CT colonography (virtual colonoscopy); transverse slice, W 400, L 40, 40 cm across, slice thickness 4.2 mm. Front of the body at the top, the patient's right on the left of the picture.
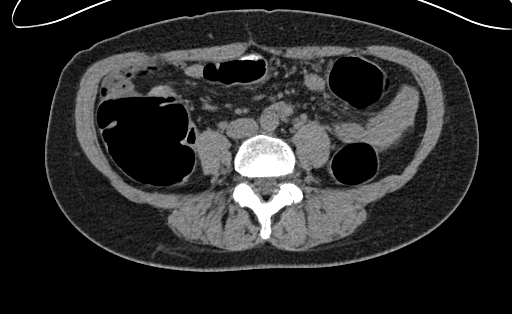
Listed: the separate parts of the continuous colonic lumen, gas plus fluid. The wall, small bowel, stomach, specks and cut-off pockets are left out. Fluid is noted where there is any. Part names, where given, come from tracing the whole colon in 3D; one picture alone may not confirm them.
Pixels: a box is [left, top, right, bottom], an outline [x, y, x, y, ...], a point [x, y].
Patient prone (lying on the front): fluid settles along the front wall.
The slice lies about 2 cm above the top of the iliac crests. The open lumen of the colon shows in 5 places.
Cecum, on the patient's right, at [98, 72, 193, 183]: 5.1 cm wide, about 20% fluid, untagged (30 HU), up to 28 mm deep, fluid at [101, 72, 177, 107]. Transverse colon, on the patient's right, at [204, 65, 217, 79]: 0.8 cm wide. Transverse colon, near the midline, at [220, 55, 263, 82]: 1.9 cm wide, about 15% fluid, contrast-tagged, about 210 HU, up to 5 mm deep, fluid at [237, 55, 257, 61]. Transverse colon, on the patient's left, at [330, 58, 379, 105]: 3.0 cm wide. Descending colon, on the patient's left, at [333, 144, 375, 183]: 2.8 cm wide.